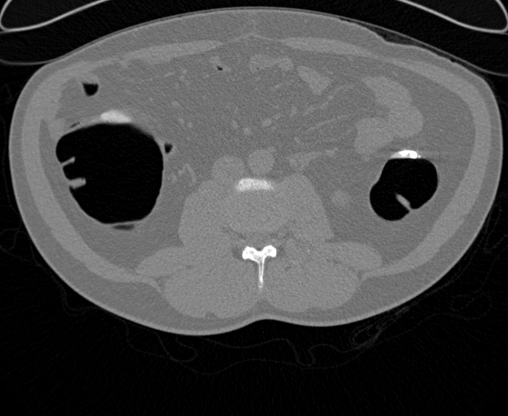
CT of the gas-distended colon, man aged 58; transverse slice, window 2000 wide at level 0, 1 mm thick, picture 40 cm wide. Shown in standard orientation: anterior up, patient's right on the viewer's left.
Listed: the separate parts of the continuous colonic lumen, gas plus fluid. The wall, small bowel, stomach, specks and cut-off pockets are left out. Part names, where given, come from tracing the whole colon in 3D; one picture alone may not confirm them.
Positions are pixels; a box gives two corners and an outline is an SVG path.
Position: prone (lying on the front), as the fluid layers on the front side.
Level: about 3 cm above the iliac crests. The open lumen of the colon shows in 2 places.
1. Cecum near the ascending colon, on the patient's right: x1=56 y1=111 x2=162 y2=222; 6.1 cm wide; 5% of it is fluid, contrast-tagged, about 430 HU, up to 12 mm deep, fluid at x1=93 y1=111 x2=132 y2=125.
2. Descending colon, on the patient's left: x1=370 y1=149 x2=436 y2=219; 3.5 cm wide; 10% of it is fluid, contrast-tagged, about 920 HU, up to 9 mm deep, fluid at x1=390 y1=149 x2=423 y2=159.
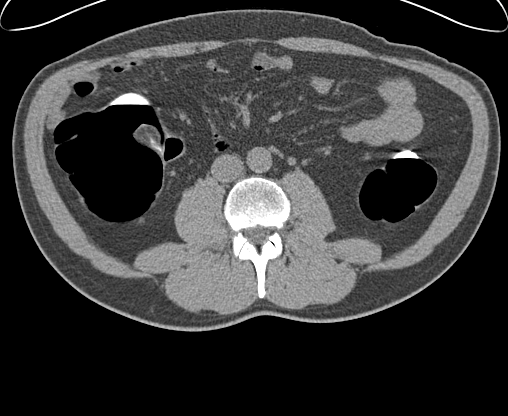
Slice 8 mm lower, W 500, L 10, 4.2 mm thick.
2 separate pieces of colon lumen.
1. Cecum near the ascending colon, on the patient's right: outline M126 94L142 97L158 126L141 122L129 134L136 145L158 158L160 184L143 195L152 199L142 212L125 219H110L91 208L104 200L94 193L84 195L72 181L76 171L66 170L58 160L57 148L76 140L80 131L58 141L55 132L64 121L101 113Z; 5.2 cm wide; fluid fills about 5%, tagged bright, near 570 HU, up to 10 mm deep, fluid at x1=111 y1=94 x2=148 y2=106.
2. Descending colon, on the patient's left: outline M404 151L416 154L419 161L431 168L436 178L433 188L423 200L413 203V209L399 219L389 220L380 211L378 217L369 216L361 204V193L367 179L377 171L388 176V165L393 156Z; 3.4 cm wide; about 5% fluid, tagged bright, near 630 HU, up to 8 mm deep, fluid at x1=393 y1=151 x2=418 y2=160.
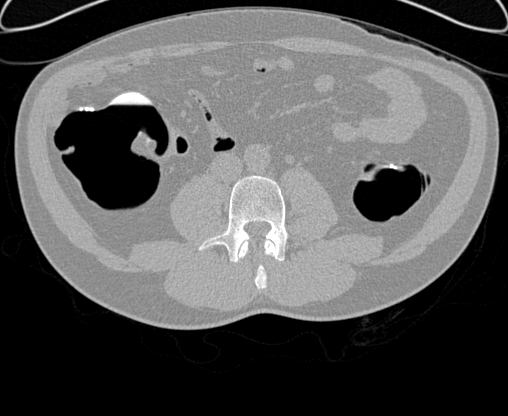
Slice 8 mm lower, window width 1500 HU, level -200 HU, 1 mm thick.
2 separate pieces of colon lumen.
1. Cecum near the ascending colon, on the patient's right: x1=55 y1=92 x2=167 y2=208; 4.8 cm wide; about 5% fluid, tagged (630 HU), up to 12 mm deep, fluid at x1=109 y1=92 x2=151 y2=106.
2. Descending colon, on the patient's left: x1=354 y1=165 x2=424 y2=220; 3.4 cm wide; gas-filled; some tagged residue lies along the wall.